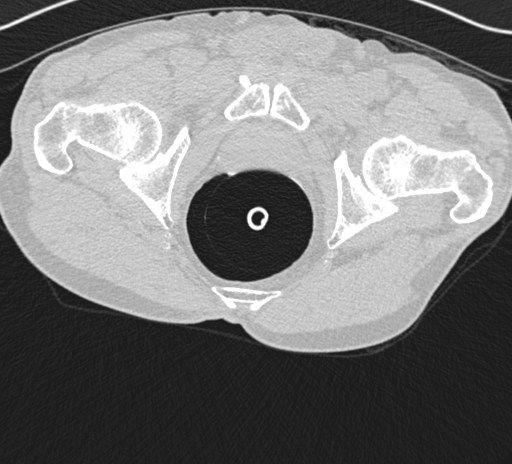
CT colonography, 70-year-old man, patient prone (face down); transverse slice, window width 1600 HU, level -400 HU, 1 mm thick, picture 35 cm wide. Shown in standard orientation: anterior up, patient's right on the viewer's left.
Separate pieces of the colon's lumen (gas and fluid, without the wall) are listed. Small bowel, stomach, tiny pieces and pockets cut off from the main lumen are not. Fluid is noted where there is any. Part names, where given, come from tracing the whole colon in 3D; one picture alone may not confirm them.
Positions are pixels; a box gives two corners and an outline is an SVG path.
Height: about 16 cm below the top of the iliac crests. The open lumen of the colon shows in 2 places.
1. Rectum, across the midline: x1=187 y1=171 x2=312 y2=280 (without the non-lumen island at outline M256 205L264 207L269 213V219L266 225L263 229L259 231L252 230L247 225L246 222L247 211Z); 4.1 cm wide.
2. Upper rectum or lowest sigmoid colon, near the midline: x1=252 y1=212 x2=263 y2=224; 0.6 cm wide; gas, with bright residue at its wall.
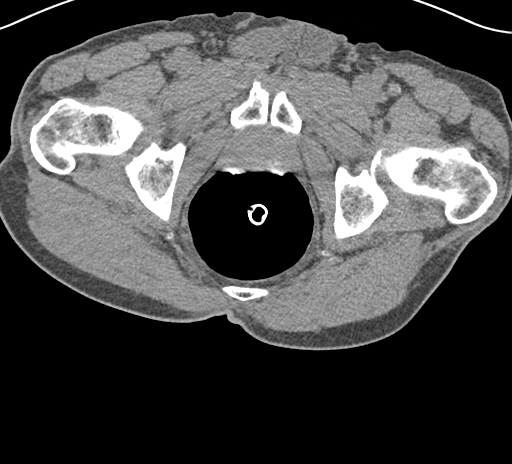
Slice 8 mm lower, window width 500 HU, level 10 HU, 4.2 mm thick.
The open lumen of the colon shows in one place.
1. Rectum, across the midline: x1=189 y1=171 x2=312 y2=278 (less an island that is not lumen, at outline M256 201L262 202L269 209V215L266 221L259 227L253 226L248 221L245 213V210L248 206Z); 4.0 cm wide; gas-filled; some tagged residue lies along the wall.
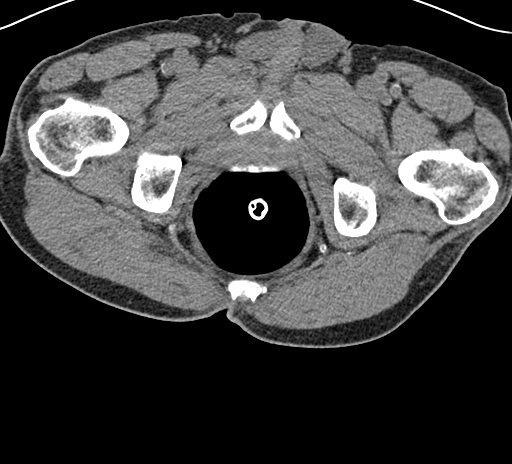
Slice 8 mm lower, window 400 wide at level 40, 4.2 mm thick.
One piece of colon lumen.
1. Rectum, across the midline: x1=194 y1=168 x2=307 y2=272 (without the non-lumen island at outline M262 195L268 198L271 211L263 221L254 222L246 214V204L248 202L249 197Z); 3.7 cm wide; a little fluid, about 180 HU, up to 5 mm deep, fluid at x1=230 y1=168 x2=273 y2=174.